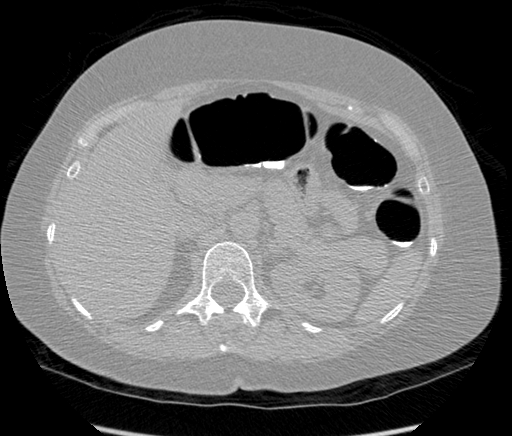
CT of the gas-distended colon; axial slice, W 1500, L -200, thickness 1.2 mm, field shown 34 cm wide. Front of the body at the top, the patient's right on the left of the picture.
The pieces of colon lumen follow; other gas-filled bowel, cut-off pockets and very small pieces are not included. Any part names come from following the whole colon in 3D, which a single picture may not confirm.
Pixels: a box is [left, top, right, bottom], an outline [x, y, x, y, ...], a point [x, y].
Position: supine (lying on the back), as the fluid layers on the back side.
Height: about 10 cm above the iliac crests. The open lumen of the colon shows in 4 places.
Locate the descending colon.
On the patient's left, [376, 200, 419, 246], 2.4 cm wide, 5% of it is fluid, tagged (1160 HU), up to 5 mm deep, fluid at [392, 239, 411, 246].
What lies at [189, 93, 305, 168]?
Transverse colon running into the hepatic flexure, 4.7 cm wide, fluid fills about 5%, tagged (1340 HU), up to 7 mm deep, fluid at [241, 159, 285, 168].
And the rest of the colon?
Hepatic flexure, on the patient's right, outline [181, 119, 185, 124, 189, 139, 190, 150, 193, 160, 190, 161, 183, 160, 179, 156, 177, 156, 173, 152, 171, 146, 174, 129, 179, 120], 1.2 cm wide, gas only.
Transverse colon, on the patient's left, [326, 124, 396, 185], 3.2 cm wide, gas, with bright residue at its wall.
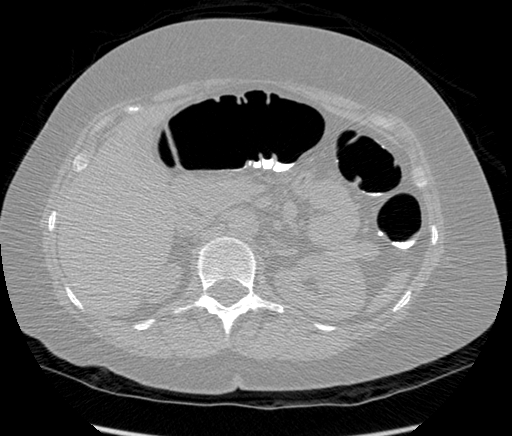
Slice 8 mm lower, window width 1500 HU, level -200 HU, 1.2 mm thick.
Colon lumen: 4 pieces.
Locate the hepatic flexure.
On the patient's right, [159, 133, 174, 166], 0.7 cm wide, gas-filled, no fluid; transverse colon running into the hepatic flexure, across the midline, [169, 91, 323, 171], 4.4 cm wide, about 5% fluid, tagged (1420 HU), up to 9 mm deep, fluid at [245, 158, 293, 171].
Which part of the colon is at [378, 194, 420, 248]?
Descending colon, 2.6 cm wide, about 10% fluid, contrast-tagged, about 1440 HU, up to 9 mm deep, fluid at [392, 236, 414, 248].
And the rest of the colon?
Transverse colon, on the patient's left, outline [346, 131, 353, 131, 354, 135, 346, 141, 345, 146, 364, 136, 391, 155, 392, 166, 398, 167, 400, 171, 395, 186, 381, 195, 372, 196, 360, 187, 363, 180, 358, 174, 352, 180, 343, 175, 337, 155, 338, 139], 2.4 cm wide, a little fluid, tagged (390 HU), up to 3 mm deep, fluid at [367, 192, 383, 196].
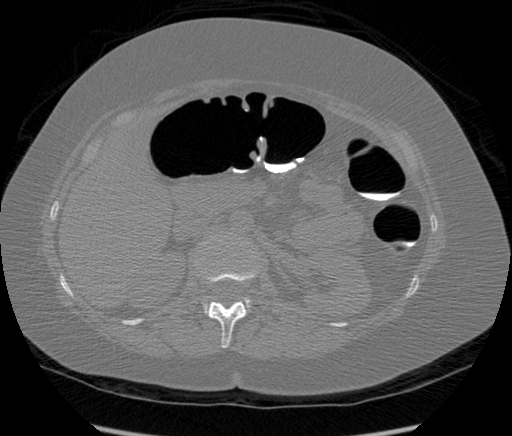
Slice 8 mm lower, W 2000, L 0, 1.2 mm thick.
Colon lumen: 4 pieces.
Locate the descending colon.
On the patient's left, [374, 206, 419, 246], 2.1 cm wide, fluid fills about 5%, tagged (530 HU), up to 5 mm deep, fluid at [398, 240, 415, 246].
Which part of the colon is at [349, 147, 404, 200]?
Transverse colon, 3.1 cm wide, about 15% fluid, contrast-tagged, about 1220 HU, up to 7 mm deep, fluid at [358, 190, 399, 200].
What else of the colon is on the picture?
Transverse colon running into the hepatic flexure, across the midline, [151, 93, 324, 177], 4.6 cm wide, under 5% fluid, tagged bright, near 1950 HU, up to 11 mm deep, fluid at [264, 156, 303, 172].
Transverse colon, on the patient's left, [348, 140, 366, 153], 0.7 cm wide, gas only.